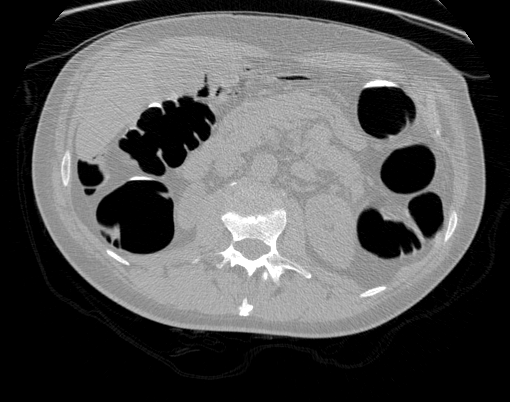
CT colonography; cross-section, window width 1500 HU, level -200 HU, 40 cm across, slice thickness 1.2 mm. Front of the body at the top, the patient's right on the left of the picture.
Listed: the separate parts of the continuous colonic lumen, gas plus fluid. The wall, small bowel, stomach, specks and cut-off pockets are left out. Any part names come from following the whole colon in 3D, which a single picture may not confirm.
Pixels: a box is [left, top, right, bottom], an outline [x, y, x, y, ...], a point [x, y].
The fluid lies against the front wall of the bowel, so the patient is prone (lying on the front).
Level: about 8 cm above the iliac crests. Colon lumen: 6 pieces.
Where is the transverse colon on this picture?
On the patient's right, outline [184, 97, 207, 106, 213, 115, 212, 123, 205, 116, 203, 119, 209, 126, 207, 138, 201, 139, 193, 130, 197, 146, 189, 149, 184, 142, 186, 154, 174, 167, 166, 162, 158, 147, 155, 155, 164, 167, 163, 173, 157, 175, 144, 171, 139, 162, 120, 147, 120, 141, 127, 140, 126, 135, 132, 130, 140, 136, 145, 133, 137, 123, 150, 104, 160, 104, 164, 115, 164, 102, 172, 102, 177, 108, 180, 106, 178, 100], 2.8 cm wide, under 5% fluid, contrast-tagged, about 870 HU, up to 5 mm deep, fluid at [150, 102, 160, 108]; on the patient's left, [358, 81, 414, 137], 3.7 cm wide, about 10% fluid, tagged bright, near 960 HU, up to 6 mm deep, fluid at [365, 81, 396, 88]; on the patient's left, [381, 145, 434, 193], 3.5 cm wide, no fluid.
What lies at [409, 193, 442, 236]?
Descending colon, 2.3 cm wide, gas-filled, no fluid.
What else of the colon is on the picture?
Ascending colon near the right colic (hepatic) flexure, on the patient's right, [97, 176, 173, 253], 4.2 cm wide, a little fluid, tagged bright, near 570 HU, up to 4 mm deep, fluid at [130, 176, 149, 180].
Descending colon, on the patient's left, outline [371, 209, 376, 211, 384, 221, 403, 224, 407, 230, 413, 233, 420, 246, 417, 248, 411, 242, 411, 250, 405, 252, 400, 245, 398, 247, 399, 254, 391, 257, 379, 256, 362, 246, 358, 236, 358, 222, 361, 214], 2.7 cm wide, no fluid.